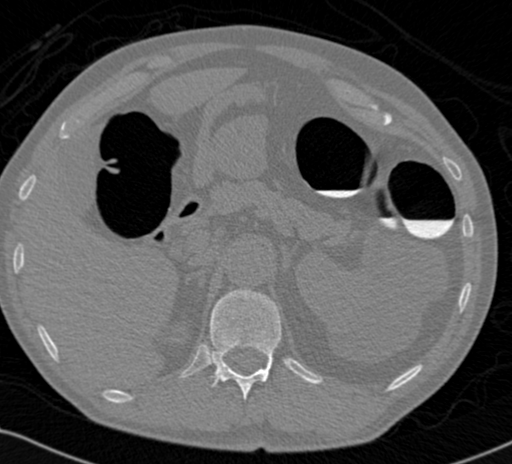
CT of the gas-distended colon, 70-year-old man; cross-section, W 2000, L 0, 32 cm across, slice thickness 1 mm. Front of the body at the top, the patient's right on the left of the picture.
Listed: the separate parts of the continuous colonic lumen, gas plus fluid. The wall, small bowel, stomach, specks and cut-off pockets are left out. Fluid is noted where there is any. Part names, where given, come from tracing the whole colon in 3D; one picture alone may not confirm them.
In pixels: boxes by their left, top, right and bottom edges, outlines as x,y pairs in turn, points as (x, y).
Patient supine (lying on the back): fluid settles along the posterior wall.
Height: about 15 cm above the iliac crests. Colon lumen: 3 pieces.
1. Colon, on the patient's right: (l=97, t=112, r=178, b=237); 4.1 cm wide.
2. Colon, on the patient's left: (l=296, t=118, r=367, b=196); 4.1 cm wide; fluid fills about 5%, tagged (880 HU), up to 6 mm deep, fluid at (l=316, t=187, r=359, b=196).
3. Colon, on the patient's left: (l=389, t=162, r=454, b=239); 3.4 cm wide; fluid fills about 20%, tagged bright, near 810 HU, up to 15 mm deep, fluid at (l=402, t=216, r=452, b=239).